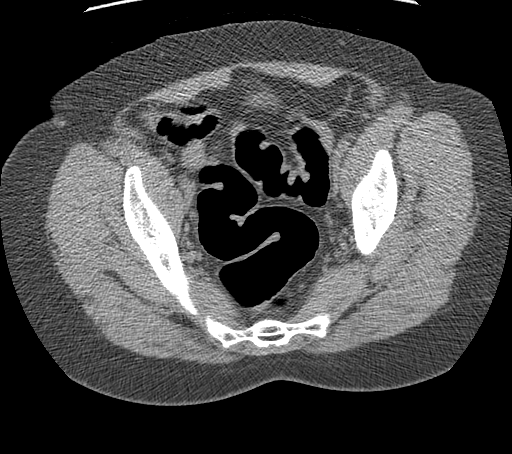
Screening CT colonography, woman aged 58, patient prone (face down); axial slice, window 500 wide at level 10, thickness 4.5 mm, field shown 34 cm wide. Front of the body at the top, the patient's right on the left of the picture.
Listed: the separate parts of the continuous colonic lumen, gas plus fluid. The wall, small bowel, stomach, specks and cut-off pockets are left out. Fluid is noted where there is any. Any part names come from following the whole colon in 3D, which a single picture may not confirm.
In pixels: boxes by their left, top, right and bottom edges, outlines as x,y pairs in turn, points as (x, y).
Level: about 8 cm below the iliac crests. The open lumen of the colon shows in 2 places.
1. Colonic loop, across the midline: outline (218,166,236,171,254,191,255,201,250,207,241,214,227,215,238,228,262,209,284,208,310,220,317,232,312,256,279,288,255,304,242,302,224,282,222,271,278,243,282,235,274,229,250,250,230,258,221,258,206,249,200,239,198,198,205,190,225,189,222,179,202,178,205,169); 2.8 cm wide.
2. Colonic loop, near the midline: outline (304,130,315,134,312,139,326,157,328,187,324,201,318,205,306,202,300,192,285,189,278,193,268,192,265,180,257,179,243,167,236,154,240,138,260,134,257,149,261,152,271,147,277,149,280,155,277,173,281,178,285,174,288,188,292,188,297,179,307,184,312,173,294,137); 1.8 cm wide.